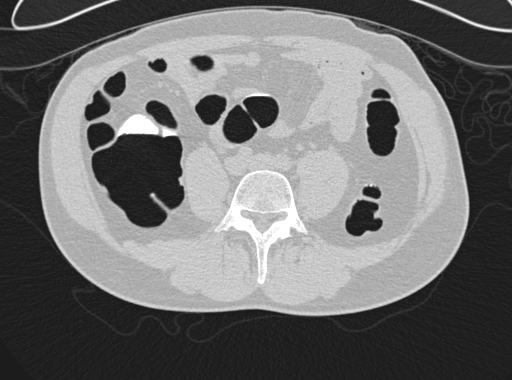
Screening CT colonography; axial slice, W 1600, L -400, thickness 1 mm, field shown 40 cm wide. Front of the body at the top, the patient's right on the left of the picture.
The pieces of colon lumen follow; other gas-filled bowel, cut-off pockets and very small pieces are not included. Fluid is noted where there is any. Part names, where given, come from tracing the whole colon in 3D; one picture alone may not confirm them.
In pixels: boxes by their left, top, right and bottom edges, outlines as x,y pairs in turn, points as (x, y).
Position: prone, as the fluid layers on the front side.
The slice lies at the iliac crests. Colon lumen: 6 pieces.
1. Cecum, on the patient's right: (l=92, t=115, r=183, b=226); 5.1 cm wide; fluid fills about 10%, contrast-tagged, about 900 HU, up to 18 mm deep, fluid at (l=118, t=115, r=175, b=137).
2. Sigmoid colon, near the midline: outline (256,92,266,93,275,101,277,113,274,120,269,125,262,127,251,116,251,121,256,129,253,134,240,142,228,139,223,129,228,114,237,105,248,114,249,112,243,102,250,94); 2.2 cm wide; about 5% fluid, tagged (410 HU), up to 4 mm deep, fluid at (l=250, t=92, r=267, b=96).
3. Descending colon, on the patient's left: (l=346, t=201, r=381, b=235); 1.7 cm wide.
4. Junction of the sigmoid and descending colon, on the patient's left: (l=363, t=187, r=380, b=197); 0.8 cm wide.
5. Sigmoid colon near the descending colon, on the patient's left: (l=367, t=101, r=398, b=155); 2.3 cm wide.
6. Sigmoid colon, on the patient's left: (l=372, t=90, r=389, b=97); 0.6 cm wide.